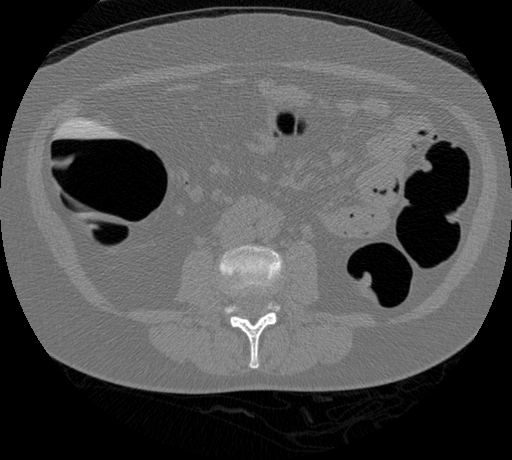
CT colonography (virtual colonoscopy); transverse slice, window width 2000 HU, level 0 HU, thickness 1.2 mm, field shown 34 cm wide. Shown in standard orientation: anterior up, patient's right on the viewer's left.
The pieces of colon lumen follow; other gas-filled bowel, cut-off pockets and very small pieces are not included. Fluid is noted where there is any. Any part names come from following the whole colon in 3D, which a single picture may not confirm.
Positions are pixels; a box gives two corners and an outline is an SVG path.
Position: prone, as the fluid layers on the anterior side.
Level: about 4 cm above the top of the iliac crests. The open lumen of the colon shows in 5 places.
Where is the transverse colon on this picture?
Near the midline, x1=278 y1=114 x2=293 y2=133, 1.0 cm wide; on the patient's left, outline M443 141L452 149L462 150L467 158V190L463 201L443 215L448 223H457L459 227L455 249L438 263L423 267L399 240L396 226L404 208L412 205L405 197L406 182L417 171L432 170L426 154Z, 3.3 cm wide.
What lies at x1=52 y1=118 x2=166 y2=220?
Cecum near the ascending colon, 5.0 cm wide, 15% of it is fluid, contrast-tagged, about 330 HU, up to 16 mm deep, fluid at x1=52 y1=118 x2=127 y2=141.
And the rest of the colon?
Ascending colon near the right colic (hepatic) flexure, on the patient's right, x1=94 y1=223 x2=127 y2=243, 1.3 cm wide.
Descending colon, on the patient's left, outline M376 243L388 244L396 249L411 269L406 296L396 305L385 306L380 303L377 293L371 287L373 279L370 272L364 270L360 277H354L348 270L349 259L357 250Z, 2.6 cm wide.